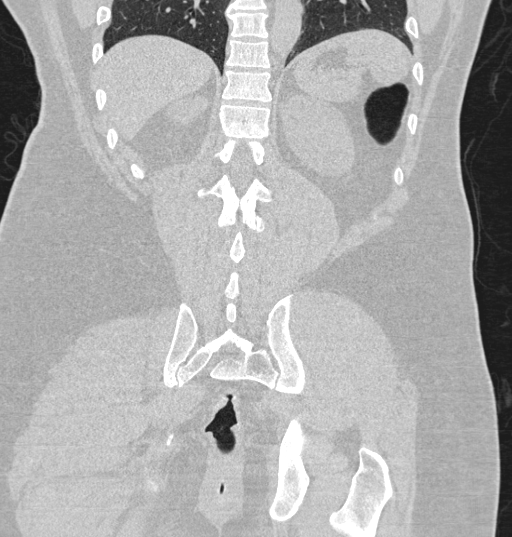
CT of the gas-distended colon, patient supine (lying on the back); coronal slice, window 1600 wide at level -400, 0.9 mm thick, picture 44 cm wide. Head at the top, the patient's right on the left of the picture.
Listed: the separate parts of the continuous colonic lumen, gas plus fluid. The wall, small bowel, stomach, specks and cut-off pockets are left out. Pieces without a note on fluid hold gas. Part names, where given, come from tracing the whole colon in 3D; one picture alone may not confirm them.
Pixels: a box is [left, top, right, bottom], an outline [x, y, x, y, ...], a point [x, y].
Colon lumen: 2 pieces.
1. Rectum: outline [227, 396, 231, 396, 231, 399, 229, 400, 232, 405, 236, 422, 229, 426, 229, 431, 233, 437, 232, 447, 230, 449, 221, 449, 221, 444, 213, 435, 213, 432, 211, 430, 206, 431, 206, 428, 213, 421, 219, 410, 227, 405, 229, 401, 226, 399]; 1.6 cm wide.
2. Descending colon, on the patient's left: [364, 84, 407, 141]; 3.2 cm wide; almost all gas.